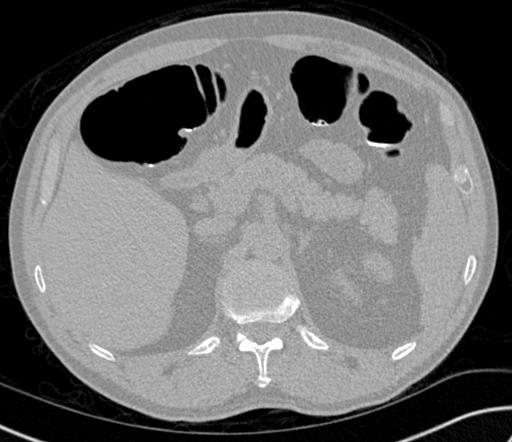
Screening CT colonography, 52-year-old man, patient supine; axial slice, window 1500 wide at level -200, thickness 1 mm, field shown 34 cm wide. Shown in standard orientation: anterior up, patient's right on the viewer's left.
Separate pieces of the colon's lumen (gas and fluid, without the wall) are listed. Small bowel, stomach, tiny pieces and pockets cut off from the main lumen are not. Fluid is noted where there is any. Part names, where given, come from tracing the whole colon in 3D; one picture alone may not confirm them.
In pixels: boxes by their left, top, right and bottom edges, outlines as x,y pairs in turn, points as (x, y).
The slice lies about 14 cm above the top of the iliac crests. The open lumen of the colon shows in 5 places.
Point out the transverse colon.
On the patient's right, (l=217, t=75, r=225, b=99), 0.5 cm wide; on the patient's left, (l=291, t=56, r=351, b=122), 3.3 cm wide; on the patient's left, (l=359, t=74, r=368, b=91), 0.6 cm wide.
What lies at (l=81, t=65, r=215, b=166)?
Right colic (hepatic) flexure, 5.1 cm wide.
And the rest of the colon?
Descending colon near the splenic flexure, on the patient's left, (l=360, t=91, r=410, b=142), 2.3 cm wide, gas, with bright residue at its wall.